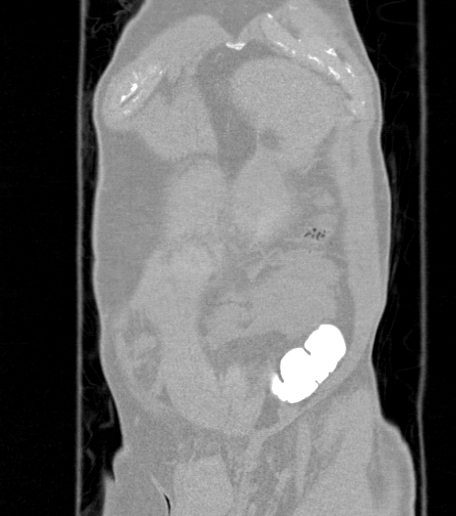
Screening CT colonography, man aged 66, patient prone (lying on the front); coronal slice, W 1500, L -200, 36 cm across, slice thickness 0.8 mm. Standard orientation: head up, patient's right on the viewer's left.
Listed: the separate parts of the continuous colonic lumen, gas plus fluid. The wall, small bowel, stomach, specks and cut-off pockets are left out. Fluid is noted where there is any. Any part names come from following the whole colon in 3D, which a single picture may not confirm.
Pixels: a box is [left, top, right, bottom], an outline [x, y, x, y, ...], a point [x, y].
The open lumen of the colon shows in one place.
Sigmoid colon near the descending colon, on the patient's left, at outline [323, 325, 332, 326, 340, 332, 345, 344, 344, 354, 334, 369, 312, 389, 289, 399, 279, 397, 272, 391, 271, 384, 274, 375, 281, 375, 282, 358, 294, 348, 303, 348, 309, 336]: 3.3 cm wide, filled with fluid, tagged (1060 HU).